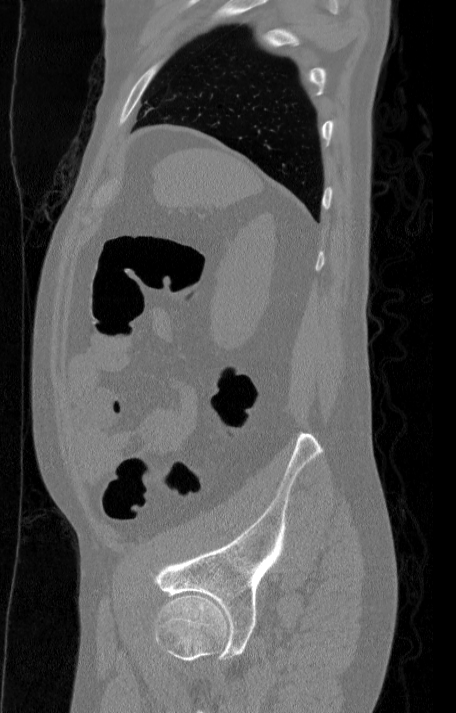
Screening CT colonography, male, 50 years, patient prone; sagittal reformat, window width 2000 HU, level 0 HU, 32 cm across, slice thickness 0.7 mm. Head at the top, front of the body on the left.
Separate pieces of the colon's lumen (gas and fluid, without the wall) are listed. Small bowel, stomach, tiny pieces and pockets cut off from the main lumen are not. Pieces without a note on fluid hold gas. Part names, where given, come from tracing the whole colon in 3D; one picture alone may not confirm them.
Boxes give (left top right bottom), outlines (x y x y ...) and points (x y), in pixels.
The plane lies 9 cm left of the midline. Colon lumen: 4 pieces.
| Part | Place | Width |
| --- | --- | --- |
| left colic (splenic) flexure running into the transverse colon | outline (125 236 173 241 190 247 204 260 198 279 176 291 171 289 168 275 161 278 162 286 158 288 147 285 132 268 125 267 122 270 143 297 142 310 127 322 128 333 107 334 96 326 100 320 93 312 93 285 104 245) | 3.3 cm |
| sigmoid colon | (103 459 145 518) | 2.1 cm |
| sigmoid-descending junction | outline (178 462 179 464 186 467 188 471 196 478 199 484 197 490 193 491 190 489 183 493 180 492 176 486 172 486 170 483 168 483 167 478 172 471 173 466 174 467) | 1.5 cm |
| descending colon | outline (228 369 232 370 235 376 246 376 256 392 251 406 243 410 246 415 245 419 240 425 236 426 225 422 211 401 220 390 218 383 223 376 223 372) | 2.4 cm |